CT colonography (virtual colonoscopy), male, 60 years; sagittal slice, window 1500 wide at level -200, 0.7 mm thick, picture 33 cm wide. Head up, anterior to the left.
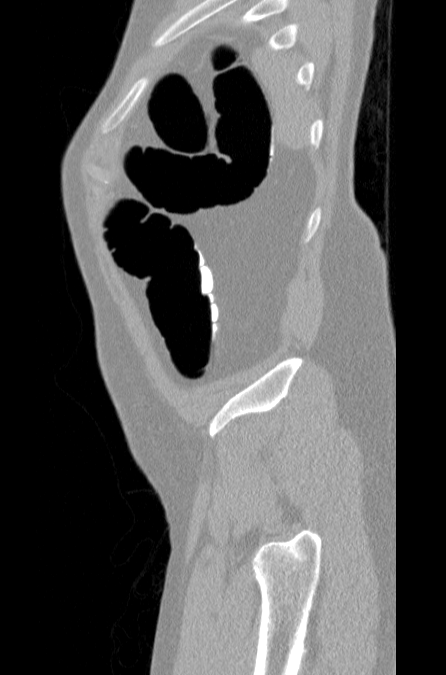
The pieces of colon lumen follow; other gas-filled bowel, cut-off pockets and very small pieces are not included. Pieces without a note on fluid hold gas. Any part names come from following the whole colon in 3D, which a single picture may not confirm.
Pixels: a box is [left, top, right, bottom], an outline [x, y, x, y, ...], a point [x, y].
The fluid lies against the posterior wall of the bowel, so the patient is supine (face up).
The plane lies 14 cm left of the midline. Colon lumen: 4 pieces.
Descending colon at outline [122, 200, 140, 202, 148, 209, 139, 220, 141, 224, 156, 213, 167, 217, 170, 229, 178, 225, 186, 229, 193, 250, 201, 253, 210, 272, 210, 292, 217, 308, 216, 330, 209, 337, 207, 362, 199, 369, 199, 376, 182, 374, 172, 359, 150, 309, 146, 291, 152, 277, 130, 274, 115, 261, 116, 248, 108, 246, 105, 222]: 4.7 cm wide, about 5% fluid, tagged bright, near 1010 HU, fluid at outline [196, 251, 199, 251, 201, 253, 203, 258, 203, 264, 208, 268, 211, 276, 212, 286, 210, 292, 213, 295, 213, 302, 217, 308, 217, 319, 215, 322, 216, 330, 213, 334, 211, 334, 210, 309, 208, 298, 205, 295, 201, 294, 199, 288, 200, 275, 198, 269, 198, 253]. Descending colon at outline [238, 67, 246, 69, 259, 87, 269, 115, 264, 176, 248, 196, 230, 204, 183, 213, 153, 206, 129, 178, 125, 168, 127, 155, 135, 146, 143, 154, 151, 147, 190, 159, 213, 154, 230, 164, 232, 158, 219, 150, 216, 138, 221, 113, 215, 106, 213, 86, 219, 74]: 4.2 cm wide, gas, with bright residue at its wall. Transverse colon at [149, 74, 206, 152]: 3.8 cm wide. Descending colon running into the left colic (splenic) flexure at [213, 47, 235, 69]: 1.4 cm wide.